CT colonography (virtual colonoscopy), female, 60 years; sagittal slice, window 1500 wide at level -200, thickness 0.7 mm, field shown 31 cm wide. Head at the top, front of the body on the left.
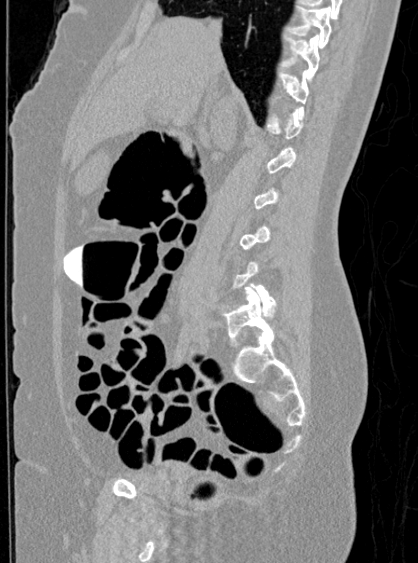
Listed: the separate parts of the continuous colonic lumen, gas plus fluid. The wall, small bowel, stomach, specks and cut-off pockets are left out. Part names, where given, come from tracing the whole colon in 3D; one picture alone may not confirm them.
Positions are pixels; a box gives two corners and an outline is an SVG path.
The fluid lies against the anterior wall of the bowel, so the patient is prone.
The plane lies 2 cm right of the midline. Colon lumen: 6 pieces.
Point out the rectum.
x1=197 y1=484 x2=211 y2=496, 0.7 cm wide, gas-filled, no fluid.
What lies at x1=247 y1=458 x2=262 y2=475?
Rectosigmoid region, 1.0 cm wide, no fluid.
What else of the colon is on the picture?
Transverse colon, x1=63 y1=242 x2=137 y2=300, 4.0 cm wide, 20% of it is fluid, contrast-tagged, about 750 HU, up to 16 mm deep, fluid at x1=63 y1=245 x2=84 y2=286.
Hepatic flexure, x1=99 y1=132 x2=205 y2=228, 4.2 cm wide, gas-filled, no fluid.
Sigmoid colon, outline M208 359L213 360L219 369L218 373L220 374L221 379L217 382L214 380L213 376H209L204 373L201 369L203 361Z, 1.1 cm wide, no fluid.
Sigmoid colon near the rectum, outline M229 383L250 393L257 409L280 432L281 444L278 449L271 452L250 450L226 435L216 413L215 398L219 390Z, 3.0 cm wide, filled with gas.